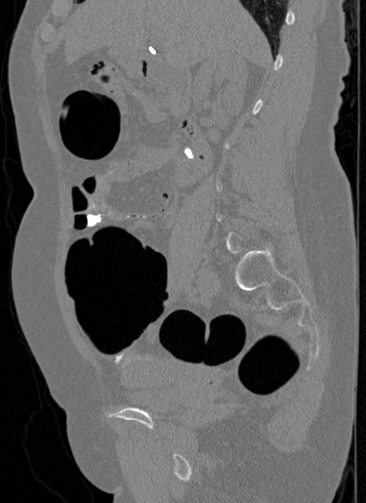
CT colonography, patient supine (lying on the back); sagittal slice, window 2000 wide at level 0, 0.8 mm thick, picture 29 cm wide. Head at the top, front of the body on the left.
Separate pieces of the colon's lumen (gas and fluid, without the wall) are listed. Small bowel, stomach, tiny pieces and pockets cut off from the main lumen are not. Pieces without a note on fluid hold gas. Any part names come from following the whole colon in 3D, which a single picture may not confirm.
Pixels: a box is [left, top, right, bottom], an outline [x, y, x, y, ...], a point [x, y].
The plane lies 4 cm right of the midline. Colon lumen: 4 pieces.
Loop of colon at [60, 91, 119, 159]: 4.3 cm wide. Loop of colon at [65, 226, 167, 353]: 7.1 cm wide. Loop of colon at [160, 310, 245, 365]: 3.4 cm wide. Loop of colon at [239, 336, 298, 393]: 3.7 cm wide.